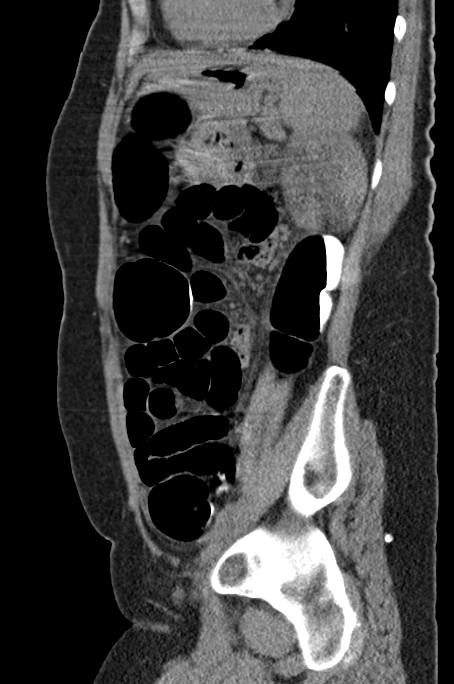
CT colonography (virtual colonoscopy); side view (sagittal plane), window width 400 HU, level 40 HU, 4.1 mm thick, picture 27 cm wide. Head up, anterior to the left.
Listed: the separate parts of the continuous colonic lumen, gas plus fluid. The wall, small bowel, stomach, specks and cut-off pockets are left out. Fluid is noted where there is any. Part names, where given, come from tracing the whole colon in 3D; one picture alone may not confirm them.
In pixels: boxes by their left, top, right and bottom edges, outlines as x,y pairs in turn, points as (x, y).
The fluid lies against the posterior wall of the bowel, so the patient is supine (face up).
The plane lies 6 cm left of the midline. 6 separate pieces of colon lumen.
1. Transverse colon: (l=114, t=143, r=165, b=217); 3.0 cm wide.
2. Transverse colon: (l=115, t=259, r=188, b=339); 4.1 cm wide.
3. Transverse colon near the left colic (splenic) flexure: (l=136, t=101, r=186, b=131); 1.7 cm wide.
4. Sigmoid colon: (l=150, t=478, r=209, b=538); 2.4 cm wide.
5. Descending colon: (l=272, t=238, r=342, b=339); 3.2 cm wide; about 25% fluid, tagged bright, near 1030 HU, fluid at (l=317, t=238, r=342, b=333).
6. Descending colon: (l=273, t=334, r=309, b=368); 1.7 cm wide.